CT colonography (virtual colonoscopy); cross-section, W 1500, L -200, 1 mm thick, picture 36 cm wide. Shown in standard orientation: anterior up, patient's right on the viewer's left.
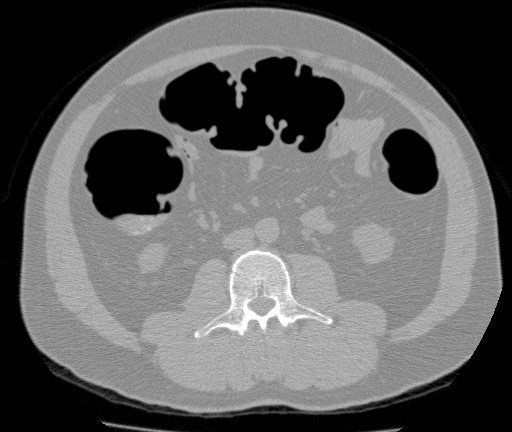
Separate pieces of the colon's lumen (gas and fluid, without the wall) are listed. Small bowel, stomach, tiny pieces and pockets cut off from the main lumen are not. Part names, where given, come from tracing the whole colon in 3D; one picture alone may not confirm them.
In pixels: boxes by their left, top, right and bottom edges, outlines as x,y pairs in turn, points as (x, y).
Patient supine (face up): fluid settles along the posterior wall.
Height: about 5 cm above the iliac crests. 3 separate pieces of colon lumen.
Ascending colon near the cecum, on the patient's right, at (l=85, t=130, r=182, b=236): 5.5 cm wide, about 15% fluid, not tagged, about 50 HU, up to 18 mm deep, fluid at (l=112, t=212, r=169, b=236). Transverse colon, across the midline, at outline (275,57,295,60,295,77,304,65,310,68,313,77,331,80,342,92,343,103,313,150,299,148,305,137,300,133,292,142,285,142,281,134,288,122,281,118,276,128,268,113,264,123,272,138,267,144,258,144,240,156,222,155,211,142,218,134,215,124,207,130,190,130,169,121,161,112,160,100,166,98,167,86,207,63,229,74,225,80,229,86,235,82,234,104,240,109,242,93,247,91,242,82,243,72,249,69,254,73,258,62): 4.1 cm wide, a little fluid, not tagged, about 0 HU, up to 6 mm deep, fluid at (l=218, t=149, r=250, b=156). Descending colon, on the patient's left, at (l=383, t=129, r=437, b=193): 3.2 cm wide, gas-filled, no fluid.